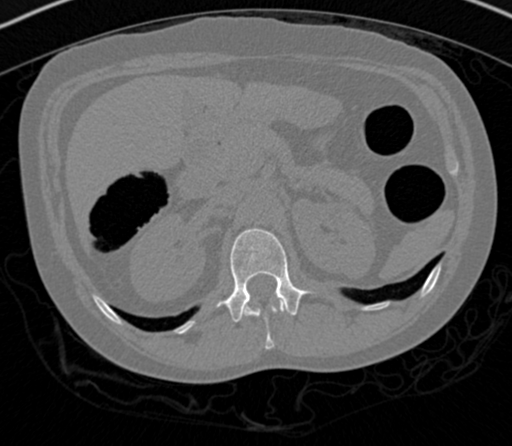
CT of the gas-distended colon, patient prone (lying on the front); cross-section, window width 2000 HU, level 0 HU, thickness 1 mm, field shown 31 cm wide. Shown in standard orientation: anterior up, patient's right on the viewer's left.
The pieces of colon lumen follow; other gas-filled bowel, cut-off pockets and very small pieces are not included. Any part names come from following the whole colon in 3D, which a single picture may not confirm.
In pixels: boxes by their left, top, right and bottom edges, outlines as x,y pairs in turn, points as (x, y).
The slice lies about 10 cm above the top of the iliac crests. Colon lumen: 3 pieces.
| Part | Side | Place | Width | Content |
| --- | --- | --- | --- | --- |
| right colic (hepatic) flexure | on the patient's right | outline (144,172,156,174,163,180,166,203,159,206,141,226,138,225,135,233,118,247,107,251,96,247,100,238,90,228,90,214,96,203,119,179,130,175,142,179) | 3.0 cm | no fluid |
| transverse colon near the splenic flexure | on the patient's left | (l=366, t=106, r=412, b=154) | 2.8 cm | gas only |
| descending colon near the splenic flexure | on the patient's left | (l=385, t=166, r=444, b=221) | 3.3 cm | no fluid |
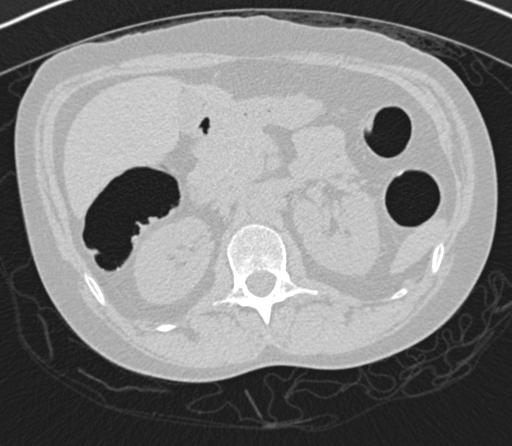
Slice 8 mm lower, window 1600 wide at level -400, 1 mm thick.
The open lumen of the colon shows in 3 places.
| Part | Side | Place | Width | Content |
| --- | --- | --- | --- | --- |
| right colic (hepatic) flexure | on the patient's right | outline (134,168,169,175,176,182,179,197,166,214,149,215,146,223,136,220,138,233,130,236,127,256,115,268,106,269,95,258,100,251,88,247,84,240,86,215,111,181) | 3.0 cm | no fluid |
| transverse colon near the splenic flexure | on the patient's left | (l=365, t=107, r=410, b=156) | 2.3 cm | gas only |
| descending colon | on the patient's left | (l=386, t=171, r=439, b=225) | 3.1 cm | no fluid |
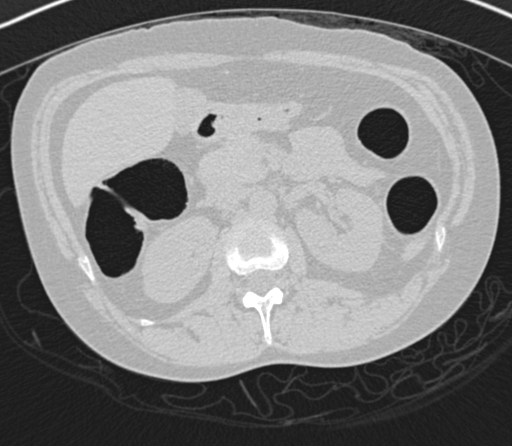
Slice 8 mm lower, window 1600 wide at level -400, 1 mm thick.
Colon lumen: 3 pieces.
| Part | Side | Place | Width | Content |
| --- | --- | --- | --- | --- |
| right colic (hepatic) flexure running into the ascending colon | on the patient's right | outline (152,159,166,160,181,173,186,192,184,207,173,217,152,219,120,197,123,210,132,217,133,227,141,232,142,239,132,267,117,276,107,275,86,237,92,191,97,188,117,197,103,182) | 3.4 cm | gas-filled, no fluid |
| transverse colon near the splenic flexure | on the patient's left | (l=358, t=109, r=407, b=157) | 2.8 cm | gas-filled, no fluid |
| descending colon | on the patient's left | (l=387, t=177, r=436, b=233) | 2.9 cm | no fluid |